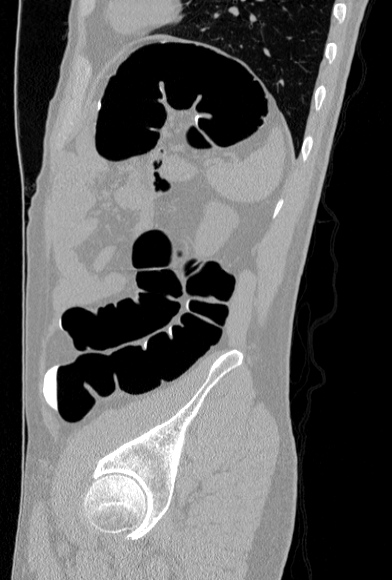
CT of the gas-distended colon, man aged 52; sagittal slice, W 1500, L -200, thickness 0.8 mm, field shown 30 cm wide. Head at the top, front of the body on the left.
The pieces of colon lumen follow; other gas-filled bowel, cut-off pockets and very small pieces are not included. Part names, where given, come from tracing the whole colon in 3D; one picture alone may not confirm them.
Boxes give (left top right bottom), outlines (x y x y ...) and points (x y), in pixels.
The fluid lies against the anterior wall of the bowel, so the patient is prone.
The plane lies 8 cm left of the midline. 8 separate pieces of colon lumen.
1. Sigmoid colon near the descending colon: outline (185 313 219 328 221 333 217 342 178 376 171 380 161 378 154 388 130 393 121 389 113 372 114 389 107 395 99 394 84 380 82 386 94 402 75 421 66 420 48 404 43 385 51 368 70 365 83 354 108 356 128 346 140 346 145 351 148 340 158 333 165 332 171 340 173 326 184 326 181 316); 3.2 cm wide; about 5% fluid, tagged bright, near 950 HU, up to 13 mm deep, fluid at (43 366 59 411).
2. Sigmoid colon: outline (166 269 177 278 181 294 164 296 179 304 165 325 104 349 75 347 73 338 62 325 67 310 82 308 96 315 99 308 110 304 116 308 126 298 138 305 139 293 148 291 138 286 137 273); 3.0 cm wide; gas only.
3. Stretch from the descending colon to the transverse colon: outline (155 43 194 44 239 63 263 91 267 111 259 118 262 123 245 138 219 145 198 124 200 118 213 117 210 112 197 110 202 95 197 94 187 108 174 108 167 101 164 82 159 80 161 97 156 100 163 106 165 118 160 127 147 128 159 134 154 146 119 160 102 156 96 146 96 127 110 78 136 50); 4.2 cm wide; gas, with bright residue at its wall.
4. Sigmoid colon: (132 230 170 267); 2.7 cm wide; filled with gas.
5. Descending colon: (185 261 197 274); 0.4 cm wide; no fluid.
6. Descending colon: (186 262 234 301); 2.2 cm wide; no fluid.
7. Descending colon: outline (191 127 194 127 201 134 210 145 209 147 195 147 189 143 187 133); 1.1 cm wide; gas-filled, no fluid.
8. Descending colon: outline (191 301 226 306 227 314 224 318 223 324 218 324 210 317 191 310 189 307); 1.3 cm wide; filled with gas.